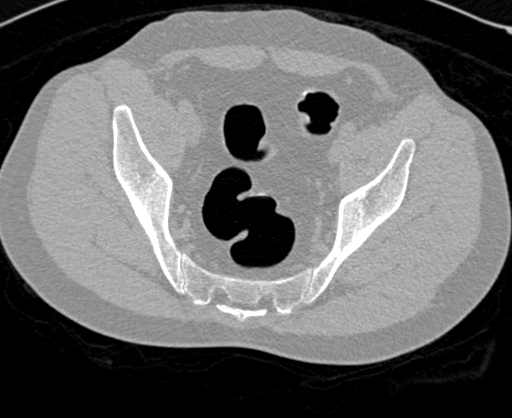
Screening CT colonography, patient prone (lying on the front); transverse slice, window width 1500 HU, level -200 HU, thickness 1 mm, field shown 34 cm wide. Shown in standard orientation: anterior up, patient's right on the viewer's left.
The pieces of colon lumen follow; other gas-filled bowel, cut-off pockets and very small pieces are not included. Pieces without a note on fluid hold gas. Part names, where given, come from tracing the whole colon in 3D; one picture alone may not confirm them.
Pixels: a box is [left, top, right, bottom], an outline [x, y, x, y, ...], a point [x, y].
Level: about 9 cm below the iliac crests. Colon lumen: 3 pieces.
Rectum near the sigmoid colon, near the midline, at outline [230, 168, 241, 170, 249, 178, 250, 187, 235, 196, 239, 202, 252, 197, 271, 198, 274, 212, 291, 221, 293, 241, 279, 261, 265, 266, 238, 263, 231, 248, 244, 240, 249, 230, 244, 228, 224, 239, 214, 235, 205, 224, 202, 212, 206, 195, 215, 178]: 2.9 cm wide. Sigmoid colon, near the midline, at [224, 105, 264, 159]: 2.5 cm wide. Sigmoid colon, on the patient's left, at [299, 93, 337, 133]: 1.9 cm wide, gas, with bright residue at its wall.